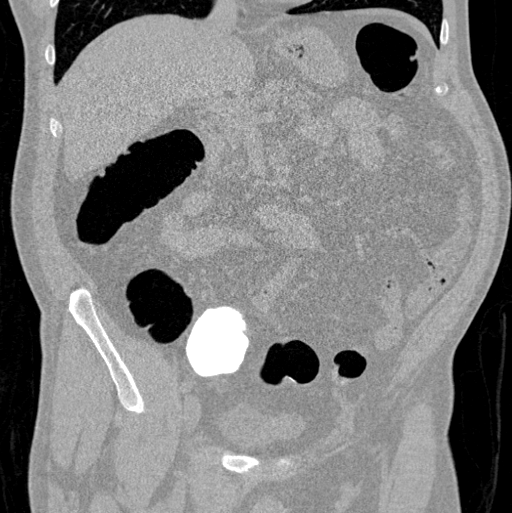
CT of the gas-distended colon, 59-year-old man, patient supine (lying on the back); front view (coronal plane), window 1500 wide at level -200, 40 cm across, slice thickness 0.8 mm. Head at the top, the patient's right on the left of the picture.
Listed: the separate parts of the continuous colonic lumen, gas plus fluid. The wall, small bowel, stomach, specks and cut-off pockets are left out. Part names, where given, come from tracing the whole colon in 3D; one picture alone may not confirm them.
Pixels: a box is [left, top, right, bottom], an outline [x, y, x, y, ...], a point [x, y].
Colon lumen: 6 pieces.
1. Hepatic flexure running into the ascending colon, on the patient's right: outline [175, 130, 187, 130, 200, 141, 203, 157, 194, 161, 195, 168, 154, 205, 122, 222, 105, 242, 82, 241, 76, 220, 95, 177, 102, 178, 106, 168, 121, 155, 129, 155, 132, 144]; 4.3 cm wide; no fluid.
2. Ascending colon, on the patient's right: [127, 269, 191, 342]; 3.9 cm wide; gas-filled, no fluid.
3. Cecum, near the midline: [187, 307, 248, 375]; 4.2 cm wide; fluid-filled, almost no gas, contrast-tagged, about 860 HU.
4. Rectosigmoid region: [261, 340, 318, 383]; 2.8 cm wide; filled with gas.
5. Sigmoid colon, on the patient's left: [334, 350, 365, 377]; 1.9 cm wide; gas only.
6. Descending colon running into the splenic flexure, on the patient's left: [356, 24, 416, 91]; 3.9 cm wide; gas only.